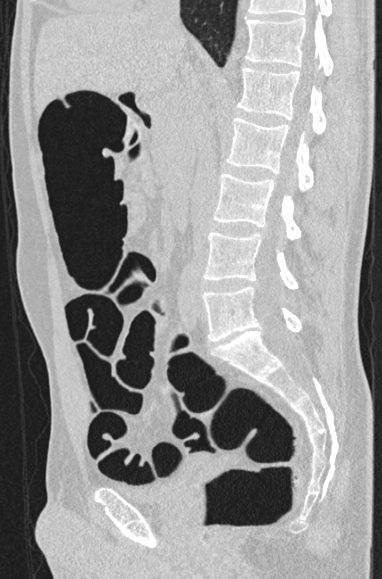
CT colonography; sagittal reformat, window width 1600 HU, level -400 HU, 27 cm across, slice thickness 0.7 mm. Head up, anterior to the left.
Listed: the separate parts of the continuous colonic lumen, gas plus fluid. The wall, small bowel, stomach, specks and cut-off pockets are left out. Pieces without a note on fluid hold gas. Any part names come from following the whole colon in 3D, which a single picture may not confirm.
Positions are pixels; a box gives two corners and an outline is an SVG path.
Patient supine (face up): fluid settles along the back wall.
The plane lies in the midline. Colon lumen: 5 pieces.
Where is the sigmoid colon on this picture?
x1=168 y1=353 x2=224 y2=412, 2.6 cm wide; x1=173 y1=336 x2=187 y2=349, 0.8 cm wide.
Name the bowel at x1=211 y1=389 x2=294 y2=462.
Rectosigmoid region, 2.8 cm wide.
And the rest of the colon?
Transverse colon running into the right colic (hepatic) flexure, x1=38 y1=91 x2=126 y2=289, 4.9 cm wide, under 5% fluid, up to 4 mm deep, fluid at x1=114 y1=163 x2=119 y2=172.
Rectum, x1=205 y1=468 x2=302 y2=525, 3.8 cm wide, about 5% fluid, untagged (20 HU), up to 10 mm deep, fluid at x1=289 y1=473 x2=302 y2=512.